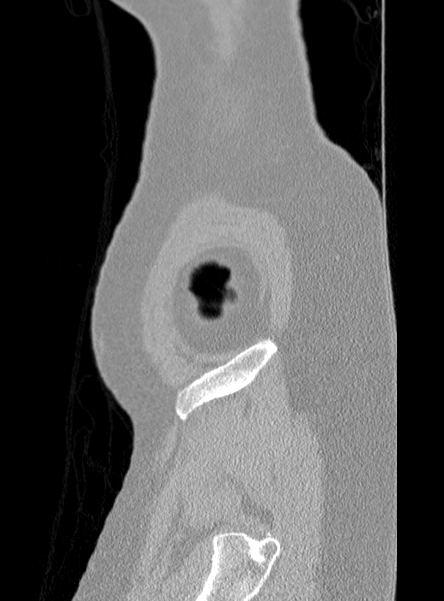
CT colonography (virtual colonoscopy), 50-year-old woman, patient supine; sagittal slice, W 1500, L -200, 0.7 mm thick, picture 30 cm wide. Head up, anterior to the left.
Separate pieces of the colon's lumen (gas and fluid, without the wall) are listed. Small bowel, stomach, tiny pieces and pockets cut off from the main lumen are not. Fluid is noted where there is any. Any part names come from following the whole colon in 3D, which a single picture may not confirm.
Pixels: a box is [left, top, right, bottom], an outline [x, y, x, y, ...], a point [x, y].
The plane lies 12 cm right of the midline. The open lumen of the colon shows in one place.
| Part | Place | Width |
| --- | --- | --- |
| ascending colon | outline [209, 265, 217, 266, 219, 269, 225, 269, 229, 272, 228, 277, 223, 283, 224, 289, 220, 290, 222, 296, 221, 300, 219, 303, 215, 301, 214, 303, 213, 301, 210, 304, 216, 311, 216, 307, 218, 308, 218, 313, 216, 315, 215, 313, 214, 315, 210, 313, 208, 315, 206, 312, 204, 313, 202, 307, 205, 305, 205, 302, 200, 296, 195, 294, 192, 289, 193, 275, 196, 275, 203, 266] | 1.9 cm |